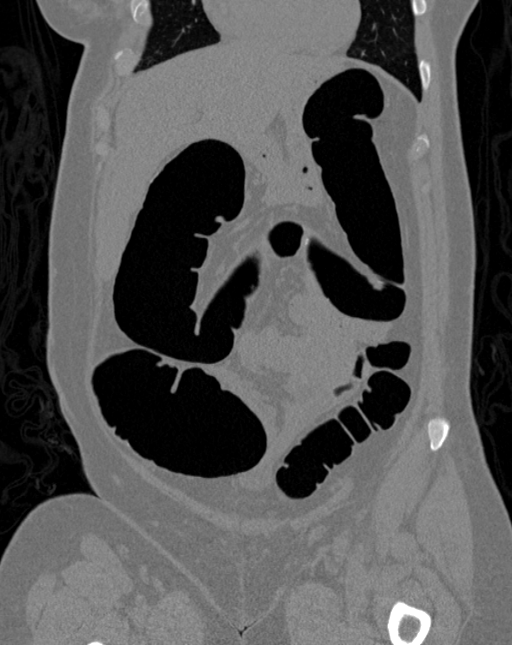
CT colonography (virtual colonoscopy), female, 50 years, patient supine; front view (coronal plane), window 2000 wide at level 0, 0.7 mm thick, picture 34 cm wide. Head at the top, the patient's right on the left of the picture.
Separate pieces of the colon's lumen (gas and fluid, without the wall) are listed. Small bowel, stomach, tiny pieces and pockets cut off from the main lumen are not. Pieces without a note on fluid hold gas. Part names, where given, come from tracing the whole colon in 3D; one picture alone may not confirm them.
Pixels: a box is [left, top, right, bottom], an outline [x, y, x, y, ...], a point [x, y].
The open lumen of the colon shows in 8 places.
| Part | Side | Place | Width |
| --- | --- | --- | --- |
| cecum near the ascending colon | on the patient's right | [93, 350, 265, 477] | 6.0 cm |
| transverse colon running into the hepatic flexure | on the patient's right | outline [208, 139, 229, 145, 239, 155, 244, 171, 243, 200, 234, 218, 226, 220, 221, 214, 214, 217, 220, 223, 215, 231, 193, 233, 207, 241, 200, 266, 189, 268, 197, 274, 194, 296, 188, 305, 195, 315, 193, 334, 200, 334, 202, 318, 212, 300, 247, 259, 256, 264, 257, 281, 243, 295, 243, 316, 238, 327, 230, 327, 233, 337, 227, 355, 215, 362, 199, 362, 166, 355, 130, 338, 116, 320, 113, 294, 123, 253, 150, 185, 182, 151] | 5.2 cm |
| transverse colon | near the midline | [269, 222, 302, 256] | 2.0 cm |
| sigmoid colon | on the patient's left | outline [333, 419, 352, 441, 350, 453, 331, 467, 323, 461, 322, 465, 327, 472, 308, 495, 296, 497, 286, 494, 276, 476, 281, 467, 289, 466, 285, 461, 286, 456, 293, 448, 300, 446, 311, 432] | 2.5 cm |
| splenic flexure running into the transverse colon | on the patient's left | outline [353, 68, 371, 74, 382, 94, 382, 108, 377, 116, 355, 113, 351, 117, 370, 126, 370, 141, 393, 199, 402, 258, 401, 282, 376, 273, 353, 250, 338, 219, 336, 204, 325, 188, 322, 167, 313, 155, 312, 143, 320, 138, 310, 137, 304, 128, 303, 114, 309, 98, 327, 80] | 4.0 cm |
| transverse colon | on the patient's left | outline [313, 243, 343, 259, 376, 291, 381, 291, 388, 283, 401, 289, 404, 303, 399, 314, 390, 320, 375, 320, 349, 315, 337, 308, 326, 296, 312, 267, 309, 247] | 2.7 cm |
| sigmoid colon | on the patient's left | outline [347, 407, 355, 408, 369, 429, 368, 435, 361, 441, 357, 441, 355, 439, 355, 437, 339, 417, 340, 413] | 1.3 cm |
| sigmoid colon near the descending colon | on the patient's left | outline [380, 371, 389, 372, 400, 378, 409, 388, 409, 397, 403, 409, 393, 414, 393, 421, 389, 427, 382, 428, 380, 424, 373, 421, 375, 429, 361, 409, 359, 402, 363, 403, 364, 392, 372, 391, 368, 383, 369, 378] | 2.4 cm |